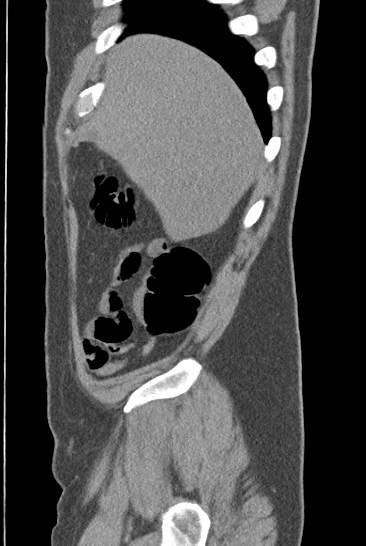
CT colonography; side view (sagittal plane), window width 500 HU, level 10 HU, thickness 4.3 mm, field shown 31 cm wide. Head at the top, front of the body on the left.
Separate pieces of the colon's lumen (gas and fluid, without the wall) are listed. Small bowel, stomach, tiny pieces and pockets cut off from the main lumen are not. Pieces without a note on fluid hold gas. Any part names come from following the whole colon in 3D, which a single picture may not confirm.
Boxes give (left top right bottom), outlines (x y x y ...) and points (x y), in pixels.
Position: prone (lying on the front), as the fluid layers on the anterior side.
The plane lies 13 cm right of the midline. The open lumen of the colon shows in 2 places.
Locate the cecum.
(133 249 207 332), 3.6 cm wide, 10% of it is fluid, untagged (20 HU), fluid at (133 283 155 324).
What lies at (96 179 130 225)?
Transverse colon running into the hepatic flexure, 1.0 cm wide.